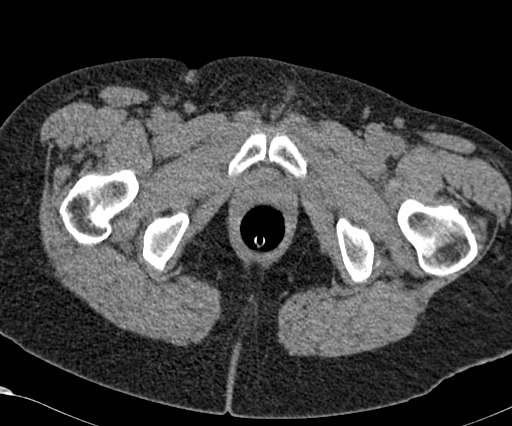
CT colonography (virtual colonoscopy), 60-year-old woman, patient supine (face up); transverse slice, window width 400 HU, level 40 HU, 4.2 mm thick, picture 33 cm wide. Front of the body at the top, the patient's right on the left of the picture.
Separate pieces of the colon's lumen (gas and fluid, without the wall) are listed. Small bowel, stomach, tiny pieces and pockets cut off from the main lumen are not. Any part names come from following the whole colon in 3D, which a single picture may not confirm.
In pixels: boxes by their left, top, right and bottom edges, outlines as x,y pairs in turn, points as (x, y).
The slice lies about 17 cm below the top of the iliac crests. The open lumen of the colon shows in one place.
1. Rectum, near the midline: (l=242, t=210, r=282, b=246); 1.5 cm wide; gas only.